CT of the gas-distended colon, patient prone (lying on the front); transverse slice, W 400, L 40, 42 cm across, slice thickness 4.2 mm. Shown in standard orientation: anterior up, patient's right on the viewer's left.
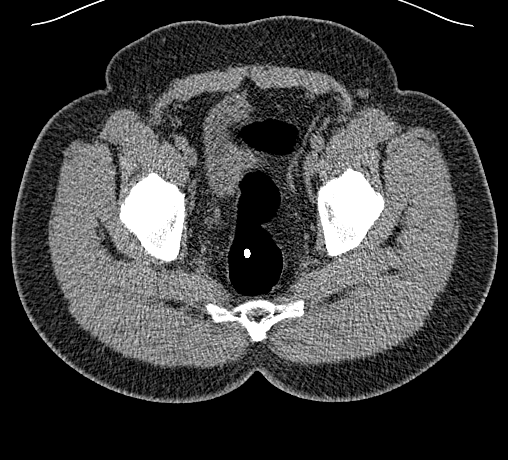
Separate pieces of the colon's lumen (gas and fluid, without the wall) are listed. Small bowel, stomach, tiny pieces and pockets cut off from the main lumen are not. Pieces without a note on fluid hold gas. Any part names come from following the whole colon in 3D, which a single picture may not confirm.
Boxes give (left top right bottom), outlines (x y x y ...) and points (x y), in pixels.
Height: about 11 cm below the top of the iliac crests. 2 separate pieces of colon lumen.
1. Rectum near the sigmoid colon, near the midline: outline (255 176 265 178 277 192 272 212 255 217 253 222 280 252 281 267 268 289 249 293 240 290 230 277 233 262 230 253 241 221 241 185); 4.0 cm wide; gas, with bright residue at its wall.
2. Sigmoid colon, near the midline: outline (266 122 272 122 279 125 281 124 287 127 289 131 291 130 290 129 292 130 292 135 288 135 290 138 287 140 288 142 286 141 285 145 282 147 284 148 278 148 276 150 265 145 262 147 247 139 250 134 245 134 248 131 251 129 252 130 258 125 261 127 262 124 265 124); 2.1 cm wide.